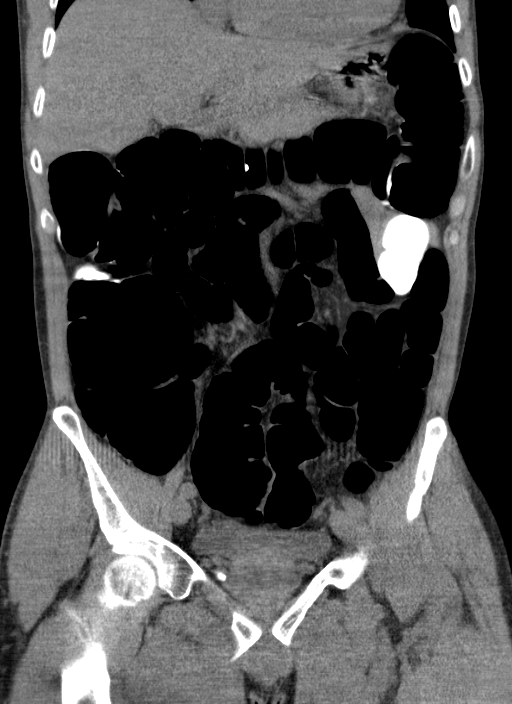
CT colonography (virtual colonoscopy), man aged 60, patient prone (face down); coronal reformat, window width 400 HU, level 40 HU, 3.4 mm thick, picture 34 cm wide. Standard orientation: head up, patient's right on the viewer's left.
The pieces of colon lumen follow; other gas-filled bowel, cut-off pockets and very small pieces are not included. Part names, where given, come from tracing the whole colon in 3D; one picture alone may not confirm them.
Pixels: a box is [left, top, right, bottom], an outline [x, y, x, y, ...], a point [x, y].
13 separate pieces of colon lumen.
Transverse colon near the hepatic flexure, on the patient's right, at [50, 154, 111, 254]: 3.7 cm wide, gas-filled, no fluid. Cecum near the ascending colon, on the patient's right, at [69, 276, 192, 472]: 6.7 cm wide, gas, with bright residue at its wall. Transverse colon, on the patient's right, at outline [174, 131, 195, 137, 199, 152, 207, 143, 237, 152, 242, 180, 238, 185, 234, 181, 227, 155, 224, 167, 232, 194, 220, 209, 193, 209, 191, 191, 187, 190, 185, 206, 177, 205, 180, 213, 173, 224, 161, 223, 153, 210, 149, 213, 150, 221, 161, 232, 145, 260, 138, 265, 124, 265, 116, 257, 96, 259, 115, 212, 124, 211, 116, 174, 121, 179, 126, 175, 118, 167, 119, 156, 150, 138, 165, 151, 163, 137]: 4.1 cm wide, gas only. Sigmoid colon, across the midline, at outline [265, 342, 277, 345, 297, 363, 304, 376, 302, 389, 300, 393, 284, 391, 270, 379, 263, 402, 248, 405, 258, 412, 258, 419, 244, 421, 240, 427, 246, 430, 258, 426, 262, 452, 248, 453, 245, 462, 260, 467, 261, 487, 247, 508, 230, 511, 204, 498, 193, 472, 193, 457, 206, 412, 205, 398, 216, 378, 233, 375, 249, 351]: 3.6 cm wide, no fluid. Transverse colon, near the midline, at [247, 157, 262, 181]: 0.9 cm wide, filled with gas. Sigmoid colon, on the patient's left, at outline [286, 406, 298, 407, 320, 443, 316, 453, 292, 467, 312, 494, 307, 516, 295, 524, 280, 522, 267, 516, 266, 512, 278, 475, 271, 461, 268, 435, 272, 429, 284, 428, 290, 423, 274, 419, 275, 413]: 2.7 cm wide, gas only. Transverse colon, on the patient's left, at [288, 143, 313, 178]: 1.6 cm wide, gas only. Transverse colon, on the patient's left, at [315, 122, 384, 180]: 3.4 cm wide, filled with gas. Sigmoid colon, on the patient's left, at [348, 466, 369, 487]: 1.3 cm wide, no fluid. Sigmoid colon near the descending colon, on the patient's left, at [358, 370, 421, 459]: 3.9 cm wide, no fluid. Transverse colon, on the patient's left, at outline [392, 138, 394, 139, 394, 147, 390, 152, 386, 163, 381, 193, 378, 194, 374, 190, 373, 182, 379, 164, 384, 155, 386, 145, 389, 139]: 0.6 cm wide, gas only. Descending colon, on the patient's left, at [379, 216, 427, 292]: 2.8 cm wide, filled with fluid, tagged (880 HU). Splenic flexure running into the transverse colon, on the patient's left, at [389, 37, 461, 216]: 3.7 cm wide, gas-filled; some tagged residue lies along the wall.